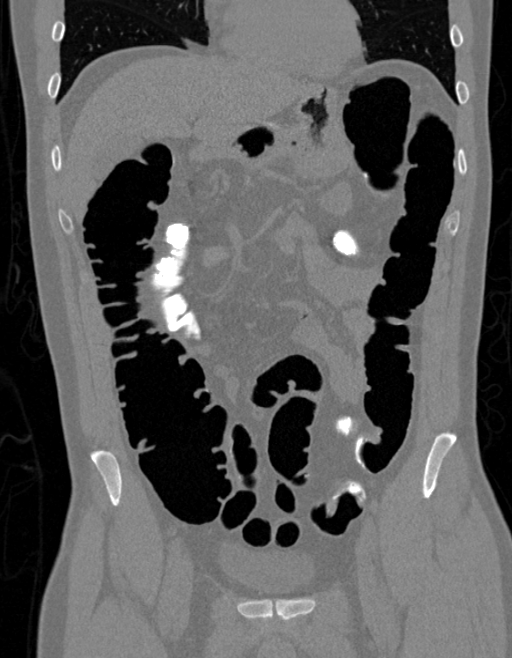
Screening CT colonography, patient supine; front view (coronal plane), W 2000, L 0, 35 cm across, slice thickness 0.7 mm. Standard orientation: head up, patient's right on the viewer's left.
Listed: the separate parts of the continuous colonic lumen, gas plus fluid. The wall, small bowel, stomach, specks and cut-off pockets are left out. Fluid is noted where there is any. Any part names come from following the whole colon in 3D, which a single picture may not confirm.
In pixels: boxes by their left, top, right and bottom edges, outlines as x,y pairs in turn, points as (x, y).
Colon lumen: 10 pieces.
| Part | Side | Place | Width | Content |
| --- | --- | --- | --- | --- |
| right colic (hepatic) flexure running into the ascending colon | on the patient's right | outline (153,145,169,150,167,194,159,204,152,199,146,202,148,209,155,210,156,222,149,238,144,236,135,242,145,244,143,250,152,250,150,263,134,274,139,279,132,283,136,289,136,317,112,325,104,315,105,308,128,303,100,301,99,289,113,289,117,284,97,283,101,278,92,264,104,261,89,256,88,249,95,249,96,245,85,242,83,222,89,202,116,165,129,160,147,165,142,153) | 4.2 cm | gas |
| cecum near the ascending colon | on the patient's right | outline (139,320,151,325,146,334,167,335,163,345,179,343,181,367,190,358,199,365,203,386,192,396,209,394,201,412,215,406,225,412,221,441,210,451,223,452,225,462,215,467,225,470,230,490,215,498,220,504,211,521,190,523,165,507,139,463,139,454,156,445,146,447,143,437,134,448,129,440,122,410,127,402,119,398,126,385,116,385,115,371,117,362,138,352,115,356,112,346,138,339,138,332,118,337,116,332) | 4.7 cm | gas |
| transverse colon | on the patient's right | outline (175,223,182,223,188,227,188,238,185,246,185,255,181,259,177,273,181,278,177,285,165,292,163,288,155,286,152,281,153,275,157,272,156,264,158,261,161,258,172,256,170,252,172,247,166,241,166,231,171,224) | 1.6 cm | fluid-filled, almost no gas, tagged bright, near 2080 HU |
| transverse colon | on the patient's right | outline (177,294,180,295,186,304,185,310,192,313,194,322,198,328,198,333,187,333,187,328,184,326,174,331,168,329,168,325,164,318,165,316,162,301,166,297) | 1.6 cm | filled with fluid, tagged (1280 HU) |
| sigmoid colon | near the midline | outline (294,355,303,356,315,365,320,376,319,388,315,390,295,389,297,385,295,380,289,378,286,382,286,391,282,393,273,389,268,391,275,398,272,405,256,404,253,394,258,384,257,379,278,362) | 1.7 cm | gas |
| sigmoid colon | on the patient's left | (l=268, t=397, r=314, b=484) | 2.5 cm | gas |
| sigmoid colon | on the patient's left | outline (344,494,349,494,354,498,355,503,361,510,359,514,349,519,344,530,340,533,331,533,321,529,312,518,313,510,324,505,324,517,331,518,338,508,340,497) | 1.4 cm | gas-filled; some tagged residue lies along the wall |
| transverse colon | on the patient's left | (l=333, t=231, r=357, b=255) | 1.3 cm | fluid-filled, almost no gas, tagged (2280 HU) |
| transverse colon near the splenic flexure | on the patient's left | (l=343, t=77, r=409, b=189) | 4.3 cm | gas |
| descending colon near the sigmoid colon | on the patient's left | outline (430,116,451,134,452,187,434,241,427,243,435,252,423,300,405,318,383,317,406,327,407,344,393,347,408,355,412,389,402,441,373,472,364,445,378,445,384,430,364,403,372,389,365,346,379,320,369,314,368,304,373,290,387,283,387,260,401,255,391,249,390,238,407,214,408,172,418,167,408,148) | 3.2 cm | gas, with bright residue at its wall |